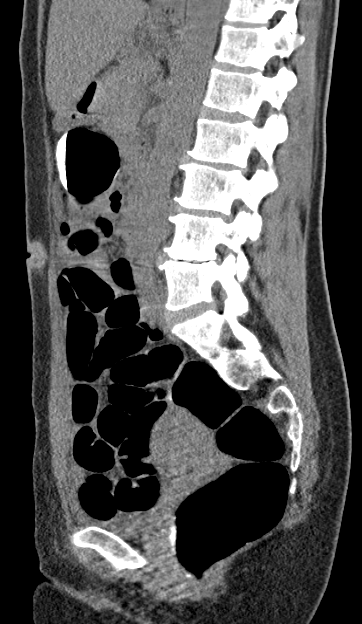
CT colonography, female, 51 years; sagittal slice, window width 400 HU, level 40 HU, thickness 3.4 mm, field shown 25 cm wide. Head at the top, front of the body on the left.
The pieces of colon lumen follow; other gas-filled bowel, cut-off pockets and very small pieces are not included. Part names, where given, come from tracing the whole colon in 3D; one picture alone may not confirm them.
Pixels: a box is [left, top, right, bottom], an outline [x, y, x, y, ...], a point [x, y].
Position: prone, as the fluid layers on the front side.
The plane lies 1 cm left of the midline. 6 separate pieces of colon lumen.
1. Transverse colon: [57, 130, 117, 192]; 3.9 cm wide; 15% of it is fluid, tagged (610 HU), up to 8 mm deep, fluid at [57, 135, 68, 187].
2. Sigmoid colon: [112, 356, 147, 384]; 1.7 cm wide; gas-filled, no fluid.
3. Sigmoid colon: [149, 345, 179, 376]; 1.8 cm wide; gas only.
4. Sigmoid colon: outline [190, 363, 206, 366, 239, 400, 215, 426, 211, 426, 187, 405, 175, 401, 175, 385]; 2.9 cm wide; gas only.
5. Rectum: outline [263, 464, 279, 465, 287, 476, 279, 518, 266, 531, 200, 570, 187, 566, 179, 554, 179, 515, 185, 503, 235, 468]; 4.7 cm wide; gas only.
6. Sigmoid colon: [218, 407, 281, 459]; 3.1 cm wide; gas only.